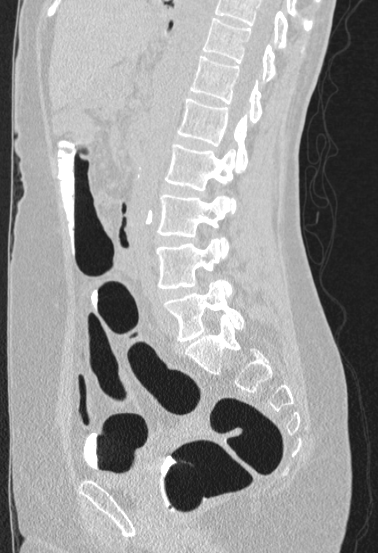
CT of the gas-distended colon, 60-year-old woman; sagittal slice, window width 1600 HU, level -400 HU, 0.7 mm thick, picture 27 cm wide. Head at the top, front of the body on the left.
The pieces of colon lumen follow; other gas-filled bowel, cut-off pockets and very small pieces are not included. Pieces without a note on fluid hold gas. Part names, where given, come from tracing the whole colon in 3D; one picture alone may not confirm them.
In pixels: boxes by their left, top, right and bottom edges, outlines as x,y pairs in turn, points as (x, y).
Position: prone (face down), as the fluid layers on the front side.
The plane lies in the midline. 8 separate pieces of colon lumen.
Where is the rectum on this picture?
Outline (200,440,221,447,249,474,251,480,235,491,208,497,203,495,192,509,177,509,167,494,166,476,161,467,166,457,177,449), 3.8 cm wide, about 5% fluid, tagged bright, near 1870 HU, up to 12 mm deep, fluid at (l=161, t=455, r=177, b=475).
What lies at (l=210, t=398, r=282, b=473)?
Rectosigmoid region, 3.0 cm wide.
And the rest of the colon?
Transverse colon, outline (71,145,75,145,75,154,87,162,86,177,94,212,112,244,111,265,100,274,82,271,76,255,71,253,69,221,58,177,65,156,72,150), 2.7 cm wide, fluid fills about 30%, tagged (600 HU), up to 13 mm deep, fluid at (l=58, t=145, r=75, b=253).
Sigmoid colon, (l=79, t=375, r=88, b=423), 0.4 cm wide.
Sigmoid colon, (l=85, t=413, r=147, b=471), 2.6 cm wide, fluid fills about 15%, contrast-tagged, about 1710 HU, up to 11 mm deep, fluid at (l=85, t=434, r=99, b=469).
Sigmoid colon, outline (91,313,98,320,117,364,117,377,124,391,122,398,113,397,106,393,92,368,89,332,89,315), 1.7 cm wide.
Sigmoid colon, (l=92, t=282, r=137, b=332), 2.5 cm wide, 5% of it is fluid, contrast-tagged, about 1420 HU, up to 5 mm deep, fluid at (l=92, t=290, r=98, b=306).
Sigmoid colon, outline (139,342,153,349,167,369,179,371,195,383,199,398,193,409,185,413,172,412,142,384,128,357,129,349), 2.7 cm wide.